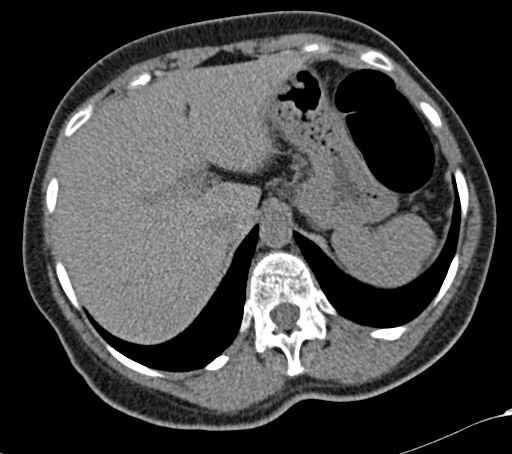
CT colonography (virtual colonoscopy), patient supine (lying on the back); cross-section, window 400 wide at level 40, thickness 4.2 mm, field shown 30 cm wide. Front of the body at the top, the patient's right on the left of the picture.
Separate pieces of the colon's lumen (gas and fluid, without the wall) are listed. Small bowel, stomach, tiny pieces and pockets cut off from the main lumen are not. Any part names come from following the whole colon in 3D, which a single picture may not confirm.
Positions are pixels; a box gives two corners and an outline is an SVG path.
The slice lies about 14 cm above the top of the iliac crests. Colon lumen: one piece.
1. Loop of colon, on the patient's left: outline M362 71L379 73L391 81L392 87L381 96L402 97L427 138L430 169L426 178L411 189L387 185L369 165L348 120L366 109L346 110L337 103L341 84Z; 3.7 cm wide; gas-filled, no fluid.